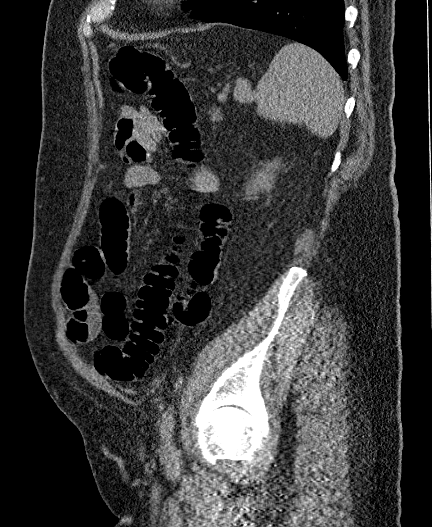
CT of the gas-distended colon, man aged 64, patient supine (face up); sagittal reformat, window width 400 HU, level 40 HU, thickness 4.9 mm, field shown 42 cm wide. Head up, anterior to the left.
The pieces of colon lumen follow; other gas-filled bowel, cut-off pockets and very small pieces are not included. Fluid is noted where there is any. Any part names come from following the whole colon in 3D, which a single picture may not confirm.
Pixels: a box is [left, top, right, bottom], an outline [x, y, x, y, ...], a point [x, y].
The plane lies 12 cm left of the midline. Colon lumen: 4 pieces.
1. Colon: outline [136, 337, 153, 343, 157, 348, 155, 352, 149, 351, 145, 347, 141, 348, 152, 357, 150, 361, 143, 356, 141, 358, 147, 365, 145, 367, 140, 362, 138, 364, 143, 370, 142, 374, 138, 376, 132, 370, 130, 378, 114, 378, 101, 365, 99, 366, 100, 371, 96, 368, 96, 363, 104, 357, 102, 353, 104, 348, 107, 347, 117, 348, 121, 360, 125, 360, 126, 358, 131, 359, 133, 356, 125, 351, 129, 343, 136, 347, 141, 346, 135, 339]; 1.9 cm wide.
2. Colon: outline [124, 48, 158, 58, 162, 62, 160, 74, 171, 73, 165, 83, 177, 81, 182, 85, 194, 114, 194, 119, 188, 125, 196, 130, 198, 137, 189, 138, 186, 142, 197, 143, 197, 146, 185, 150, 198, 152, 199, 159, 190, 160, 176, 155, 177, 147, 182, 142, 173, 141, 170, 134, 178, 127, 167, 128, 164, 123, 167, 116, 161, 112, 164, 109, 154, 105, 158, 93, 152, 92, 155, 83, 147, 70, 142, 71, 140, 81, 144, 88, 140, 92, 128, 88, 112, 73, 110, 64, 113, 60, 120, 60, 118, 56]; 2.8 cm wide.
3. Colon: outline [147, 275, 168, 279, 173, 283, 173, 287, 165, 285, 160, 287, 170, 292, 165, 295, 167, 304, 163, 307, 164, 311, 160, 313, 164, 318, 165, 326, 161, 327, 154, 323, 149, 326, 150, 329, 161, 334, 162, 338, 160, 341, 156, 341, 134, 328, 135, 324, 142, 325, 144, 323, 142, 318, 138, 318, 135, 315, 136, 311, 145, 310, 143, 306, 137, 305, 137, 302, 146, 300, 139, 296, 139, 292, 144, 287, 153, 288, 155, 285, 147, 283, 145, 278]; 2.0 cm wide.
4. Colon: [162, 266, 176, 275]; 0.8 cm wide.